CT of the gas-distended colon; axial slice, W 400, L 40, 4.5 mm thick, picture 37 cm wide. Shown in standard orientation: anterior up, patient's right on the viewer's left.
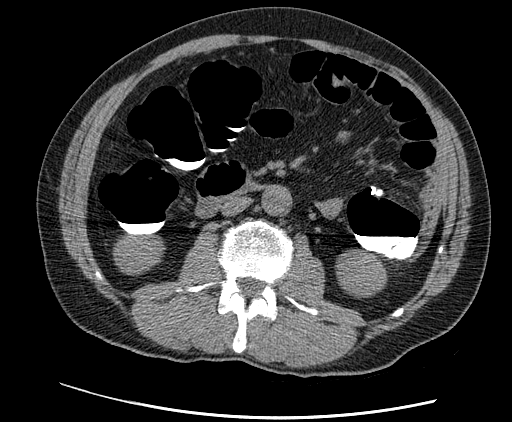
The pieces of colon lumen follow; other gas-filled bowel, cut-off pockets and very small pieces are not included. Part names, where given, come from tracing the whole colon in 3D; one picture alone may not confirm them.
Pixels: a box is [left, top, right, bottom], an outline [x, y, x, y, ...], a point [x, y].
Patient supine: fluid settles along the back wall.
The slice lies about 6 cm above the top of the iliac crests. The open lumen of the colon shows in 6 places.
1. Ascending colon, on the patient's right: outline [145, 161, 155, 166, 146, 168, 143, 175, 145, 181, 154, 186, 163, 172, 174, 179, 177, 192, 159, 211, 163, 218, 158, 229, 149, 233, 133, 233, 121, 226, 117, 215, 104, 203, 100, 188, 106, 178, 114, 175, 118, 189, 127, 173]; 3.4 cm wide; 10% of it is fluid, contrast-tagged, about 1130 HU, up to 10 mm deep, fluid at [120, 220, 162, 233].
2. Transverse colon, on the patient's right: [128, 109, 141, 135]; 0.9 cm wide; gas-filled, no fluid.
3. Transverse colon, on the patient's right: [142, 88, 203, 169]; 3.3 cm wide; 10% of it is fluid, tagged bright, near 1230 HU, up to 10 mm deep, fluid at [164, 156, 203, 169].
4. Transverse colon, near the midline: outline [207, 63, 211, 63, 215, 71, 220, 64, 235, 69, 250, 101, 246, 114, 238, 116, 244, 121, 240, 130, 234, 130, 227, 123, 221, 125, 234, 134, 223, 139, 227, 143, 222, 150, 214, 150, 209, 145, 204, 132, 204, 119, 195, 108, 189, 87, 193, 73]; 3.7 cm wide; gas-filled; some tagged residue lies along the wall.
5. Transverse colon, near the midline: [243, 69, 260, 97]; 0.8 cm wide; no fluid.
6. Descending colon, on the patient's left: [348, 189, 418, 257]; 3.2 cm wide; 30% of it is fluid, tagged (1190 HU), up to 18 mm deep, fluid at [356, 233, 415, 257].
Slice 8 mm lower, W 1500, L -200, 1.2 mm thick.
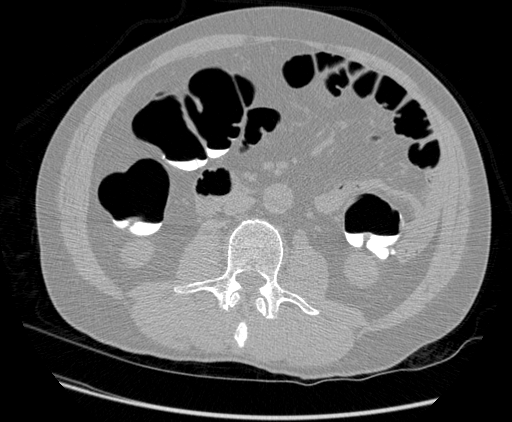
The open lumen of the colon shows in 5 places.
1. Ascending colon, on the patient's right: [98, 159, 168, 235]; 3.5 cm wide; about 10% fluid, tagged bright, near 1230 HU, up to 11 mm deep, fluid at [114, 217, 129, 228] and [138, 220, 160, 235].
2. Transverse colon, on the patient's right: outline [169, 96, 178, 102, 186, 128, 197, 139, 205, 155, 206, 161, 193, 169, 183, 169, 171, 164, 159, 146, 138, 137, 133, 130, 133, 120, 142, 109, 152, 101]; 3.1 cm wide; fluid fills about 10%, contrast-tagged, about 1220 HU, up to 9 mm deep, fluid at [169, 157, 206, 169].
3. Transverse colon, on the patient's right: outline [205, 69, 219, 69, 231, 78, 242, 108, 240, 120, 231, 123, 233, 127, 239, 128, 238, 134, 235, 137, 227, 136, 230, 142, 227, 150, 214, 157, 209, 156, 208, 142, 199, 132, 185, 103, 188, 96, 196, 110, 200, 114, 203, 111, 203, 104, 191, 92, 189, 83, 195, 74]; 2.7 cm wide; 5% of it is fluid, contrast-tagged, about 1280 HU, up to 8 mm deep, fluid at [207, 147, 227, 157].
4. Transverse colon, near the midline: outline [235, 76, 239, 76, 245, 79, 250, 83, 252, 87, 252, 98, 251, 102, 248, 105, 246, 105, 244, 102, 243, 96]; 0.9 cm wide; filled with gas.
5. Descending colon, on the patient's left: [345, 194, 398, 259]; 3.3 cm wide; fluid fills about 35%, contrast-tagged, about 1180 HU, up to 21 mm deep, fluid at [345, 231, 398, 259].
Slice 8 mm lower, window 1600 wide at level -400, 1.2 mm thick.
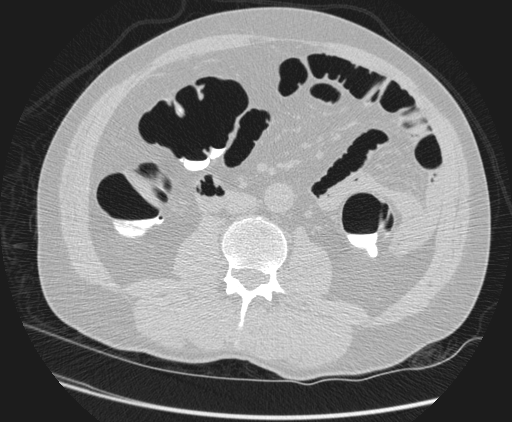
Colon lumen: 4 pieces.
1. Ascending colon, on the patient's right: outline [114, 174, 121, 174, 131, 187, 157, 210, 158, 222, 150, 225, 139, 235, 122, 234, 114, 223, 114, 217, 99, 203, 97, 192, 100, 183]; 2.8 cm wide; 25% of it is fluid, tagged (770 HU), up to 16 mm deep, fluid at [114, 214, 158, 236].
2. Transverse colon, on the patient's right: outline [208, 77, 236, 82, 244, 91, 247, 104, 234, 118, 223, 151, 203, 168, 190, 169, 169, 147, 144, 139, 139, 123, 161, 101, 173, 106, 174, 113, 182, 118, 186, 114, 176, 99, 177, 93, 190, 86, 201, 101, 205, 84, 196, 83]; 3.7 cm wide; about 5% fluid, contrast-tagged, about 1240 HU, fluid at [181, 147, 223, 169].
3. Ascending colon, on the patient's right: [140, 164, 156, 174]; 0.6 cm wide; gas-filled, no fluid.
4. Descending colon, on the patient's left: outline [357, 194, 369, 194, 381, 205, 387, 206, 384, 218, 381, 211, 378, 214, 373, 256, 369, 255, 364, 248, 354, 245, 344, 228, 344, 205, 349, 198]; 2.6 cm wide; about 25% fluid, contrast-tagged, about 1220 HU, up to 19 mm deep, fluid at [348, 231, 376, 256].